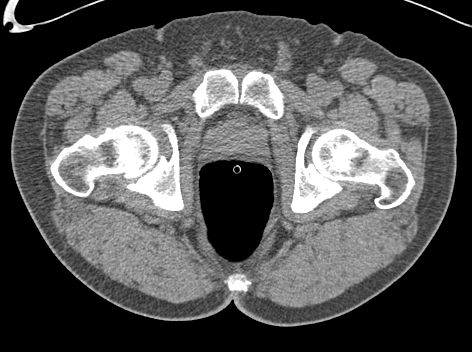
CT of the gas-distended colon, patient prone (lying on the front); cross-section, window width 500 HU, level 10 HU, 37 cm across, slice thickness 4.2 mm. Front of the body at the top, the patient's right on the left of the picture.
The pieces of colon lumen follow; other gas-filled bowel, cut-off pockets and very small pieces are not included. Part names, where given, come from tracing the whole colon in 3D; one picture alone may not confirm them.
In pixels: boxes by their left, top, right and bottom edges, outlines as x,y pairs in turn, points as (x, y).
The slice lies about 15 cm below the iliac crests. The open lumen of the colon shows in one place.
Rectum, near the midline, at (l=201, t=162, r=271, b=256): 5.0 cm wide, gas only.